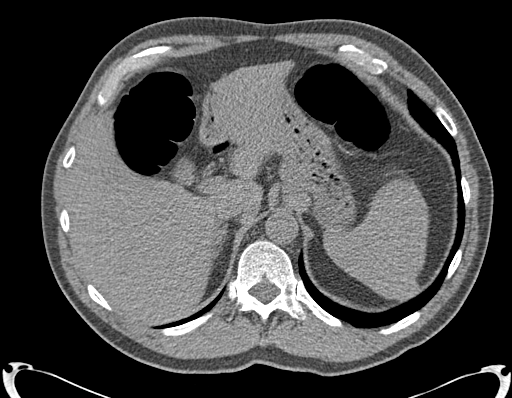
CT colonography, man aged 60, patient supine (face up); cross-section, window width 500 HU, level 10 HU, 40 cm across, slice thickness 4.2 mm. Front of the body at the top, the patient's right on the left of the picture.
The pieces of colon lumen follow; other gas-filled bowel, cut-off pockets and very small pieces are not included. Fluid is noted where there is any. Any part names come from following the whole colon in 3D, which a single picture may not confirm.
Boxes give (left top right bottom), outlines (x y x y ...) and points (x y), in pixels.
Level: about 16 cm above the top of the iliac crests. Colon lumen: 2 pieces.
Right colic (hepatic) flexure, on the patient's right, at (116 73 193 172): 4.6 cm wide. Splenic flexure, on the patient's left, at outline (325 66 346 71 376 101 387 125 385 136 377 146 360 146 354 138 343 137 336 127 340 116 333 122 324 121 299 102 295 91 298 82 313 68): 4.0 cm wide.
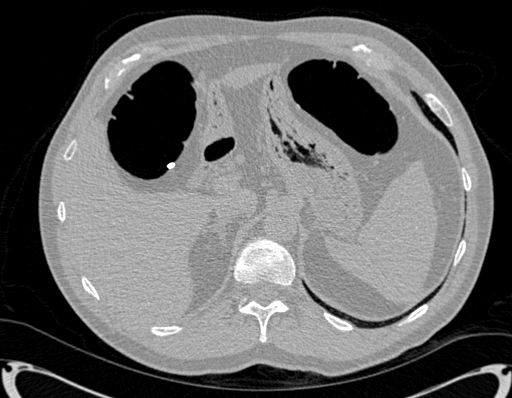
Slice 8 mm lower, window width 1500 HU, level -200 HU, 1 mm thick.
The open lumen of the colon shows in 2 places.
Right colic (hepatic) flexure, on the patient's right, at (108 61 195 178): 5.4 cm wide, gas-filled; some tagged residue lies along the wall. Splenic flexure running into the transverse colon, on the patient's left, at outline (311 60 332 62 333 69 339 61 346 63 355 70 357 79 366 81 387 103 396 124 396 139 389 149 372 154 357 150 294 99 288 76 294 68): 4.5 cm wide.
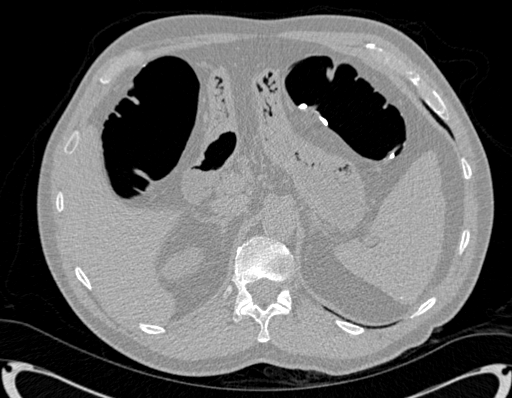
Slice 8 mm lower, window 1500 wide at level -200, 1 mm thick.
2 separate pieces of colon lumen.
Right colic (hepatic) flexure running into the ascending colon, on the patient's right, at (102 56 198 197): 5.3 cm wide. Splenic flexure running into the transverse colon, on the patient's left, at outline (315 56 330 59 332 67 325 68 329 82 340 65 349 65 355 70 355 81 363 79 373 93 384 98 384 110 391 105 398 111 405 138 396 155 400 143 380 159 363 156 320 121 317 104 297 107 287 90 286 78 296 64): 4.3 cm wide, a little fluid, contrast-tagged, about 1100 HU, up to 5 mm deep, fluid at (297 103 308 108) and (320 115 327 124).